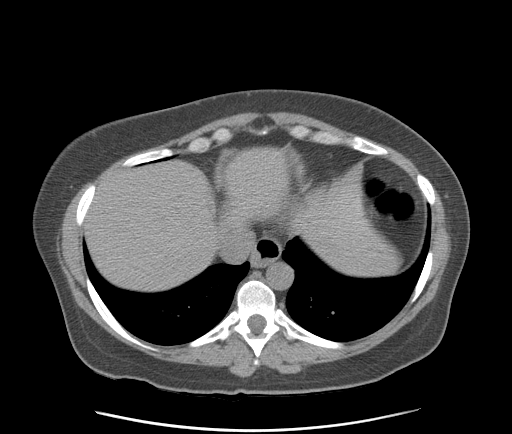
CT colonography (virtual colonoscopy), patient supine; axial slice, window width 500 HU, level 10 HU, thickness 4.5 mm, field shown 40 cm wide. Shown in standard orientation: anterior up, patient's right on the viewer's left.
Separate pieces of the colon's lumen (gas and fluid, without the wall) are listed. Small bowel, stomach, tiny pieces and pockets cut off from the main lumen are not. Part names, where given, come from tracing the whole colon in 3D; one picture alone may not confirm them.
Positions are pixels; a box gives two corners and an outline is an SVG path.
The slice lies about 22 cm above the top of the iliac crests. The open lumen of the colon shows in 2 places.
1. Left colic (splenic) flexure, on the patient's left: x1=380 y1=194 x2=394 y2=206; 0.8 cm wide; no fluid.
2. Left colic (splenic) flexure, on the patient's left: x1=396 y1=198 x2=409 y2=214; 0.9 cm wide; no fluid.